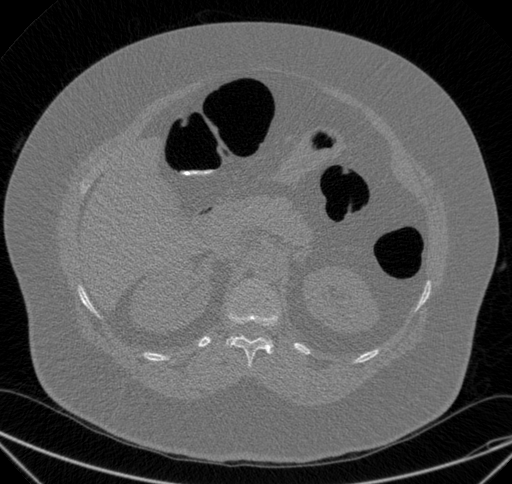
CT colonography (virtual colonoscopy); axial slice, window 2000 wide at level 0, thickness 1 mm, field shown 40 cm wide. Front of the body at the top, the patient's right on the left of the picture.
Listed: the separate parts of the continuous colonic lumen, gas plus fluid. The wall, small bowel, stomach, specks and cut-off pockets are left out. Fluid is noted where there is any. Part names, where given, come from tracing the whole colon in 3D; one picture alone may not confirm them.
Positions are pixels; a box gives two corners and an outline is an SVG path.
The fluid lies against the back wall of the bowel, so the patient is supine (face up).
The slice lies about 14 cm above the top of the iliac crests. Colon lumen: 4 pieces.
Colonic loop, on the patient's right, at x1=166 y1=113 x2=219 y2=174: 3.7 cm wide, about 10% fluid, tagged bright, near 480 HU, up to 5 mm deep, fluid at x1=180 y1=168 x2=213 y2=174. Colonic loop, near the midline, at x1=203 y1=79 x2=273 y2=155: 4.6 cm wide. Colonic loop, on the patient's left, at outline M332 166H339L341 175L353 172L359 176L368 191L367 201L353 211L352 207L355 204L350 198L345 208L346 211L339 220L329 216L326 209L327 197L321 186L323 174Z: 2.3 cm wide. Colonic loop, on the patient's left, at x1=374 y1=227 x2=422 y2=277: 3.3 cm wide.